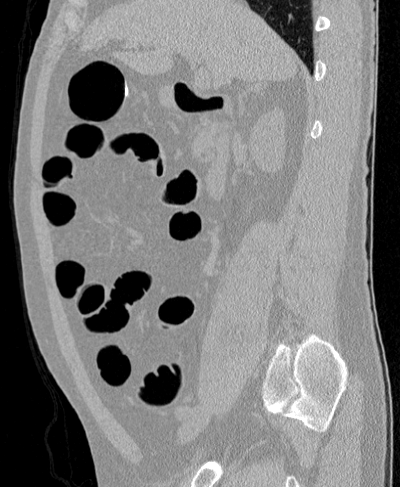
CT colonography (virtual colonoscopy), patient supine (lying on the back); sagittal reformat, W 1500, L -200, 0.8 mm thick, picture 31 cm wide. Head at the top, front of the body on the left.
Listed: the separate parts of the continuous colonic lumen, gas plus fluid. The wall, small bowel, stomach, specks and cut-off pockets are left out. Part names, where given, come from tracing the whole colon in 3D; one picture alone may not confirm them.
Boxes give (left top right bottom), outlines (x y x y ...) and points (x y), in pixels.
The plane lies 4 cm right of the midline. Colon lumen: 2 pieces.
Transverse colon at (68 61 128 121): 4.2 cm wide, a little fluid, contrast-tagged, about 350 HU, up to 5 mm deep, fluid at (122 82 128 102). Sigmoid colon at (140 365 179 404): 2.1 cm wide, gas-filled, no fluid.